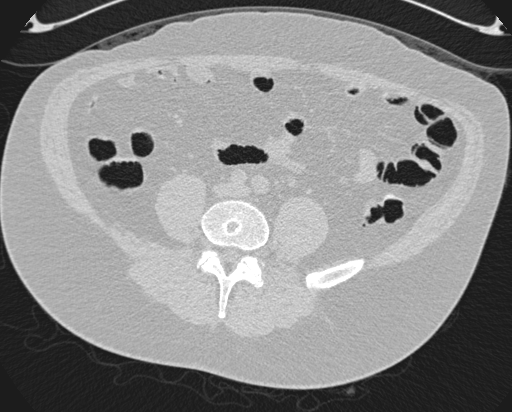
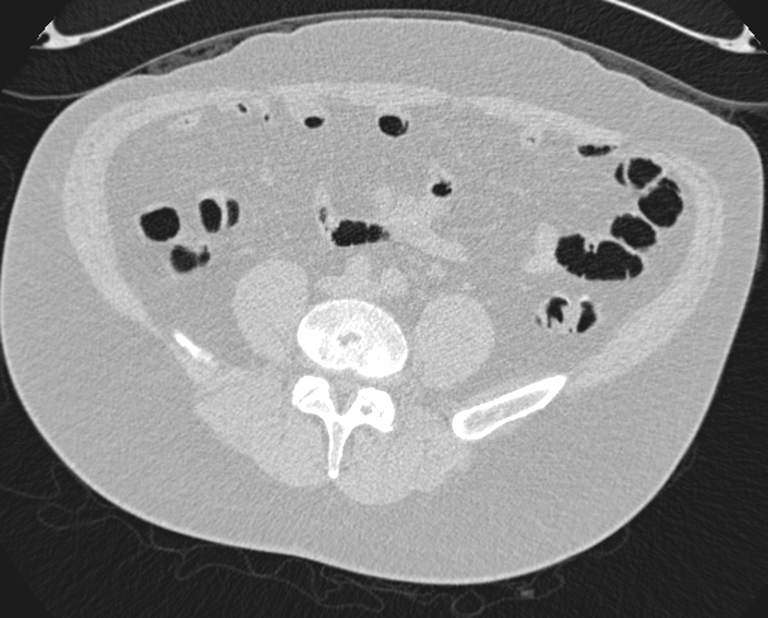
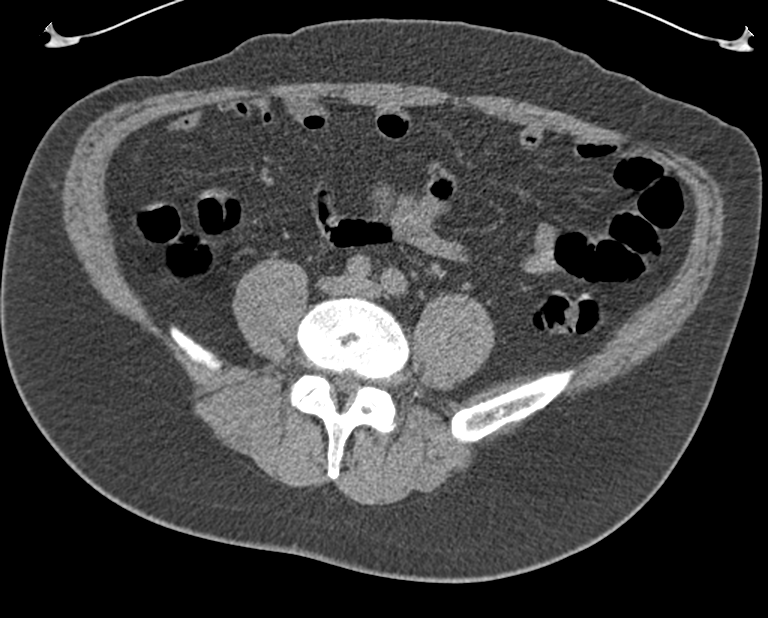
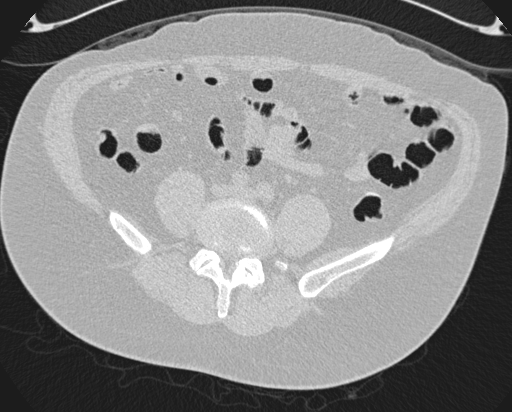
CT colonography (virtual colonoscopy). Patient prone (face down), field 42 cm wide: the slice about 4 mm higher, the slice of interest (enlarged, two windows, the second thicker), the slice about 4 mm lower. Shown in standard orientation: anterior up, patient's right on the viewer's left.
The slice lies about 1 cm below the iliac crests.
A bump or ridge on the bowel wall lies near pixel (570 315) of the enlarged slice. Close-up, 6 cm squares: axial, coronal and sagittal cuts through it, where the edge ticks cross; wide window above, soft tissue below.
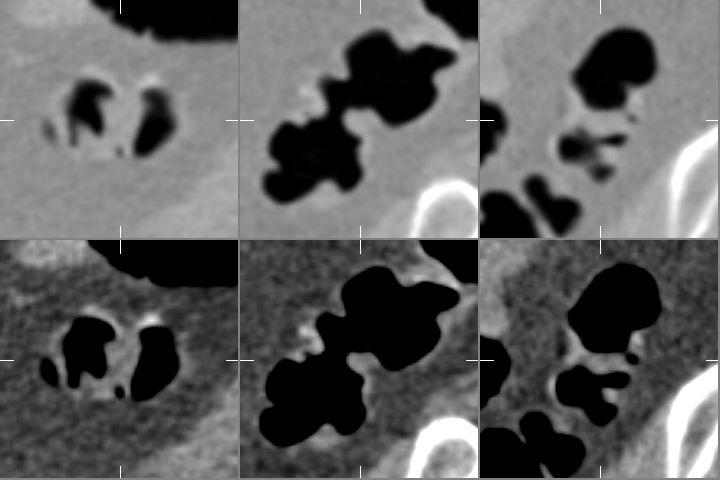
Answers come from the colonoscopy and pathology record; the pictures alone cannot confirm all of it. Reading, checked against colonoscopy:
Probably not a polyp: none was recorded in this colon on CT or at same-day colonoscopy.